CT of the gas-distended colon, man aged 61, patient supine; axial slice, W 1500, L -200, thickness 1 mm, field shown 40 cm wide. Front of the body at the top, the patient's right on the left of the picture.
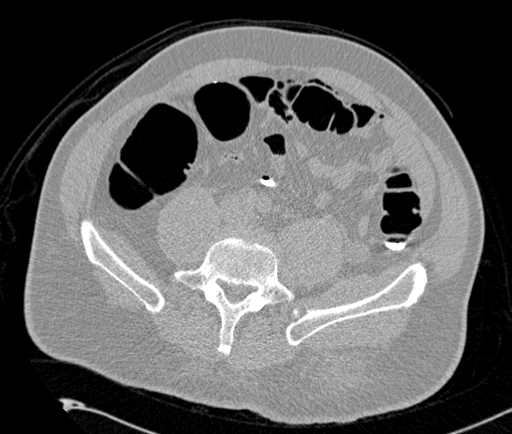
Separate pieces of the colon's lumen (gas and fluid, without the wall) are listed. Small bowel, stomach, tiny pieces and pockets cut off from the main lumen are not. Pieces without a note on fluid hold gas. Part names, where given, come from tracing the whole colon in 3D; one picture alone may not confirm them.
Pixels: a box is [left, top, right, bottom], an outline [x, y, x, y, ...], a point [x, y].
Height: about 3 cm below the iliac crests. 7 separate pieces of colon lumen.
1. Ascending colon, on the patient's right: outline [158, 104, 172, 107, 192, 121, 196, 131, 195, 154, 192, 162, 186, 163, 188, 168, 182, 169, 185, 178, 177, 186, 161, 194, 150, 186, 150, 199, 135, 208, 124, 207, 111, 195, 110, 175, 118, 164, 142, 186, 145, 184, 121, 160, 121, 150, 138, 123]; 4.9 cm wide.
2. Cecum, near the midline: [194, 83, 249, 140]; 3.7 cm wide.
3. Transverse colon, on the patient's left: [288, 86, 299, 99]; 0.6 cm wide.
4. Transverse colon, on the patient's left: outline [311, 86, 329, 93, 341, 103, 344, 109, 351, 112, 352, 123, 347, 131, 337, 132, 335, 126, 330, 128, 336, 114, 334, 111, 326, 127, 321, 130, 311, 126, 308, 119, 305, 121, 299, 119, 293, 109, 293, 104, 303, 88]; 2.6 cm wide.
5. Junction of the sigmoid and descending colon, on the patient's left: [381, 192, 420, 233]; 2.0 cm wide.
6. Junction of the sigmoid and descending colon, on the patient's left: [386, 174, 410, 187]; 0.9 cm wide.
7. Junction of the sigmoid and descending colon, on the patient's left: [387, 239, 404, 249]; 0.8 cm wide; filled with fluid, tagged bright, near 1360 HU.